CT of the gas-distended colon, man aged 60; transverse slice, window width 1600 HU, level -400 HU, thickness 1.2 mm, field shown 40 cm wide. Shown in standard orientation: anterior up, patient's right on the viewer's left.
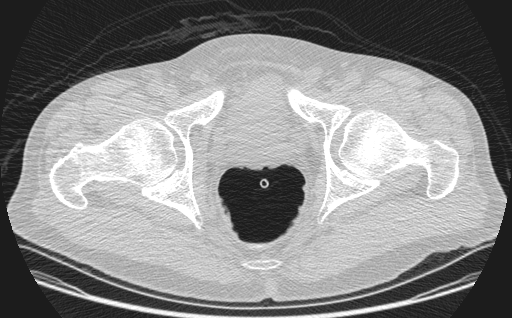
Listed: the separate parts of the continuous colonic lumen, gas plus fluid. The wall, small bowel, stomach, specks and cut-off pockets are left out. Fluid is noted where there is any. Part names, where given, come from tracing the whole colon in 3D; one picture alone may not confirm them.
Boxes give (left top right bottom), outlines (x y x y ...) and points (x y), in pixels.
Patient supine (face up): fluid settles along the back wall.
Height: about 16 cm below the top of the iliac crests. One piece of colon lumen.
Rectum, near the midline, at (218 165 304 248): 5.1 cm wide, under 5% fluid, about 110 HU, up to 6 mm deep, fluid at (245 241 268 248).